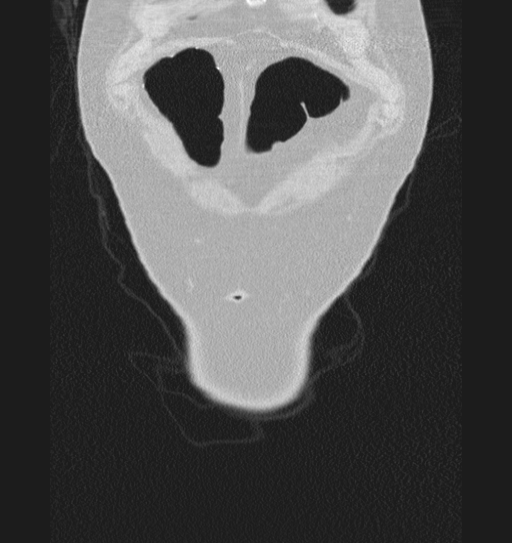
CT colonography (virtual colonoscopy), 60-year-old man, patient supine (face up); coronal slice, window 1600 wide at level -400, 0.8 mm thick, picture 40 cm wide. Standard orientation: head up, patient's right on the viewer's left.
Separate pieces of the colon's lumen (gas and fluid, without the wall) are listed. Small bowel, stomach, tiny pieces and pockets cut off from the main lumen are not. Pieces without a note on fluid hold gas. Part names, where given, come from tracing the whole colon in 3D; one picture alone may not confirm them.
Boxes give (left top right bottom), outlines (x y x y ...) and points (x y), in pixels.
Colon lumen: 2 pieces.
| Part | Side | Place | Width |
| --- | --- | --- | --- |
| transverse colon | on the patient's right | (145 48 223 165) | 5.4 cm |
| transverse colon near the left colic (splenic) flexure | near the midline | outline (290 57 309 61 332 75 346 87 347 95 341 95 331 111 316 117 310 116 305 102 300 101 305 114 302 126 286 139 274 140 267 150 255 151 248 144 247 131 257 81 267 68) | 4.0 cm |